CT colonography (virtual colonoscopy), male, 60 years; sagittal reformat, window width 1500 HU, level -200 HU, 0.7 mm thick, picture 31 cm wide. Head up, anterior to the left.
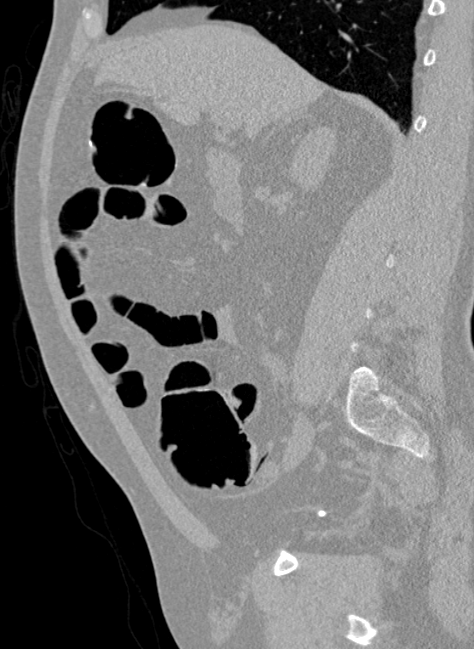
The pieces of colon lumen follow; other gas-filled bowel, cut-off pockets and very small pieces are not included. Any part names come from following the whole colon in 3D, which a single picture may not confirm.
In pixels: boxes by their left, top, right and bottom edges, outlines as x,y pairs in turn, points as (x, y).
Patient supine (lying on the back): fluid settles along the back wall.
The plane lies 4 cm right of the midline. 3 separate pieces of colon lumen.
1. Colon: (l=91, t=101, r=174, b=186); 4.0 cm wide; filled with gas.
2. Colon: (l=161, t=391, r=256, b=486); 4.2 cm wide; under 5% fluid, about 100 HU, up to 6 mm deep, fluid at (l=248, t=445, r=256, b=475).
3. Colon: (l=165, t=362, r=209, b=390); 1.6 cm wide; gas only.